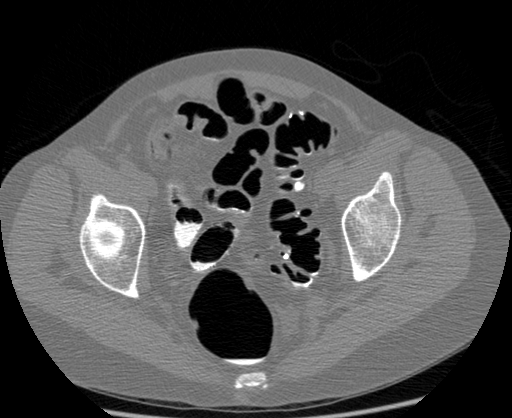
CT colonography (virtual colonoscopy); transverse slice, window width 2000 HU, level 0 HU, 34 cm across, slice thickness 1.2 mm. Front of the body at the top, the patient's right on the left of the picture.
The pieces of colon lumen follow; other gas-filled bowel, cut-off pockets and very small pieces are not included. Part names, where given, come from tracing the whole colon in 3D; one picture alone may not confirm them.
Boxes give (left top right bottom), outlines (x y x y ...) and points (x y), in pixels.
The fluid lies against the back wall of the bowel, so the patient is supine.
Level: about 12 cm below the iliac crests. The open lumen of the colon shows in 6 places.
Rectum near the sigmoid colon, near the midline, at (189 270 272 364): 4.6 cm wide, fluid fills about 5%, tagged (950 HU), up to 6 mm deep, fluid at (224 356 264 364). Sigmoid colon, near the midline, at (270 199 294 218): 0.9 cm wide, gas-filled, no fluid. Sigmoid colon, on the patient's left, at outline (291 218 299 218 305 223 306 226 295 233 297 236 311 233 314 229 319 231 313 237 314 241 319 245 315 248 318 252 313 254 314 259 319 261 318 268 314 271 308 271 291 259 290 256 293 248 288 243 282 242 280 238 282 232 272 227 271 223 273 221 283 221): 1.6 cm wide, gas, with bright residue at its wall. Sigmoid colon, on the patient's left, at (276 113 329 154): 1.6 cm wide, gas, with bright residue at its wall. Sigmoid colon, near the midline, at (276 155 297 166): 0.6 cm wide, gas-filled, no fluid. Sigmoid colon, on the patient's left, at (284 266 310 286): 0.7 cm wide, about 45% fluid, tagged (820 HU), up to 5 mm deep, fluid at (292 280 310 286).